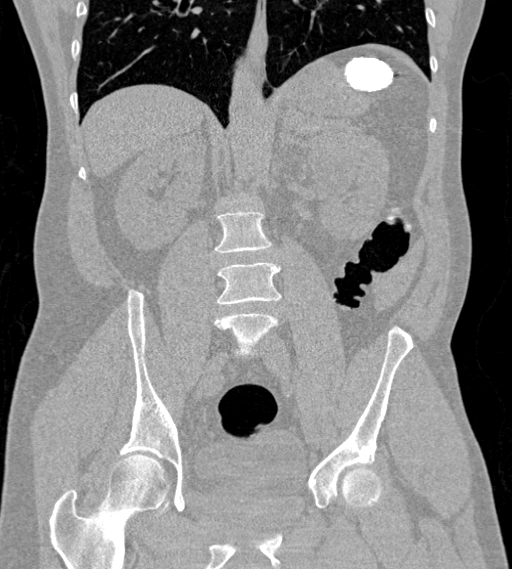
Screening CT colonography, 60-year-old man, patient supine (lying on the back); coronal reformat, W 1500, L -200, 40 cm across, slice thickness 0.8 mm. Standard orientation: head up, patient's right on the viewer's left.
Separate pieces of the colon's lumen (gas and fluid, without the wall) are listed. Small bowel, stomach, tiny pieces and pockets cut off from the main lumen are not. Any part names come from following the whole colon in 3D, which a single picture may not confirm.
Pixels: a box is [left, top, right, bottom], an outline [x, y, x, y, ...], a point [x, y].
The open lumen of the colon shows in 3 places.
| Part | Side | Place | Width | Content |
| --- | --- | --- | --- | --- |
| colonic loop | near the midline | [219, 385, 276, 435] | 3.4 cm | gas only |
| colonic loop | on the patient's left | outline [382, 222, 387, 225, 400, 222, 403, 231, 408, 233, 406, 251, 389, 268, 383, 271, 372, 268, 369, 270, 370, 280, 358, 284, 364, 293, 361, 296, 352, 296, 358, 301, 357, 306, 338, 302, 334, 296, 339, 293, 335, 279, 345, 276, 348, 262, 360, 262, 359, 252, 365, 242, 373, 238, 374, 230] | 2.7 cm | no fluid |
| colonic loop | on the patient's left | [345, 58, 392, 90] | 2.6 cm | filled with fluid, contrast-tagged, about 1750 HU |